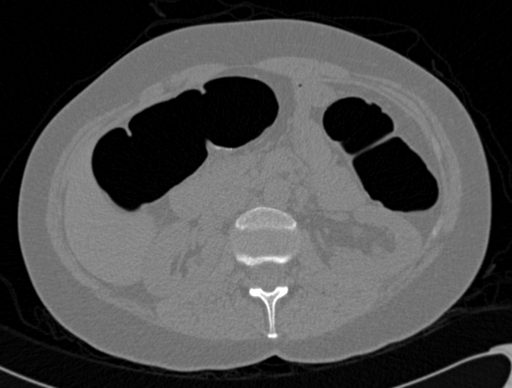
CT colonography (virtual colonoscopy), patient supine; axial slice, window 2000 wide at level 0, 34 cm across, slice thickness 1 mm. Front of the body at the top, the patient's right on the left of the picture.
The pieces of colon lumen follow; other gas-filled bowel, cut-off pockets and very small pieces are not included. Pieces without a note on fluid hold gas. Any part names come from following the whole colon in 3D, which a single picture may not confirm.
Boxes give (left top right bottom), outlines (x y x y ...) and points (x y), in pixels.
Level: about 11 cm above the iliac crests. The open lumen of the colon shows in 3 places.
| Part | Side | Place | Width |
| --- | --- | --- | --- |
| transverse colon running into the right colic (hepatic) flexure | on the patient's right | outline (225 77 247 78 266 85 277 103 273 121 237 146 219 145 206 138 206 156 190 174 159 197 133 209 119 205 99 184 93 171 93 153 99 140 117 128 130 137 129 123 135 115 189 90 203 95 206 83) | 4.9 cm |
| splenic flexure | on the patient's left | (323 98 392 153) | 3.0 cm |
| descending colon running into the splenic flexure | on the patient's left | (353 137 437 210) | 4.0 cm |